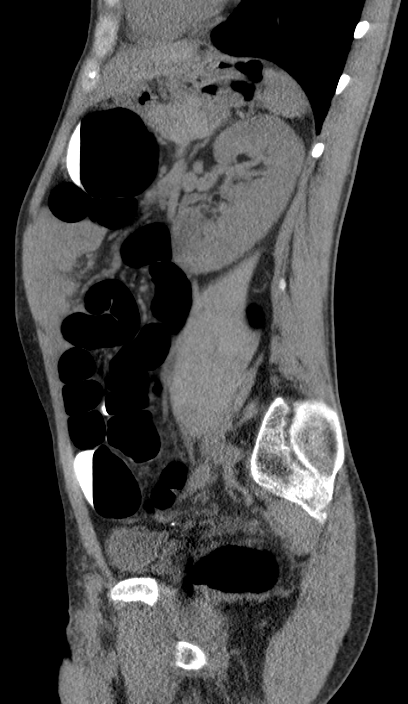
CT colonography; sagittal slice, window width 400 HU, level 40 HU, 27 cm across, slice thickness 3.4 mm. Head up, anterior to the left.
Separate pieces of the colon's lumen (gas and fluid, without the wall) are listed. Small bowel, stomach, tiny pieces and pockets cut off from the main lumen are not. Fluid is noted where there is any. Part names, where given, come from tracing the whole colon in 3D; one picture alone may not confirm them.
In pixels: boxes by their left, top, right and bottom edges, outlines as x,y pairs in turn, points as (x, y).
The fluid lies against the front wall of the bowel, so the patient is prone.
The plane lies 5 cm left of the midline. Colon lumen: 7 pieces.
Transverse colon at (l=67, t=111, r=154, b=196): 4.8 cm wide, about 15% fluid, tagged (680 HU), up to 12 mm deep, fluid at (l=67, t=125, r=84, b=186). Sigmoid colon at (l=75, t=450, r=138, b=516): 3.3 cm wide, about 30% fluid, contrast-tagged, about 750 HU, up to 17 mm deep, fluid at (l=75, t=450, r=99, b=506). Sigmoid colon at (l=102, t=373, r=145, b=414): 1.7 cm wide, 5% of it is fluid, contrast-tagged, about 350 HU, up to 5 mm deep, fluid at (l=102, t=405, r=108, b=414). Sigmoid colon at (l=108, t=412, r=157, b=460): 2.5 cm wide. Sigmoid colon at (l=153, t=486, r=171, b=505): 0.9 cm wide. Sigmoid colon at (l=162, t=467, r=183, b=486): 1.2 cm wide. Rectum at (l=196, t=549, r=271, b=589): 2.7 cm wide.